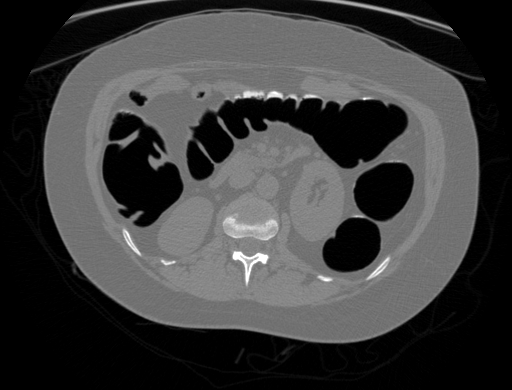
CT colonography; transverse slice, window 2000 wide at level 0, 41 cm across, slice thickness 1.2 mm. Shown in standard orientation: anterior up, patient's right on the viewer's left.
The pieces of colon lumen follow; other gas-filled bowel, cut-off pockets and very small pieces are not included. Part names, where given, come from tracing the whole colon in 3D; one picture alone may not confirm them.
Positions are pixels; a box gives two corners and an outline is an SVG path.
Patient prone (lying on the front): fluid settles along the front wall.
Height: about 10 cm above the top of the iliac crests. 6 separate pieces of colon lumen.
Ascending colon near the cecum, on the patient's right, at outline M120 109L132 111L155 131L164 150L153 140L152 146L159 157L149 153L147 162L155 171L166 163L174 165L182 185L178 197L147 225L134 222L144 213L141 209L127 217L120 212L128 208L117 201L103 175L107 146L116 144L122 150L139 137V127L122 138L110 139Z: 3.8 cm wide, a little fluid, up to 6 mm deep, fluid at x1=118 y1=109 x2=132 y2=115. Right colic (hepatic) flexure, on the patient's right, at outline M190 141H193L196 144L200 151L212 164L213 168L206 177L199 179L195 178L190 171L187 157L188 145Z: 1.7 cm wide, gas-filled, no fluid. Transverse colon running into the right colic (hepatic) flexure, on the patient's right, at outline M209 112L215 115L216 122L232 141L231 150L222 160L217 162L210 156L203 144L194 136V128L200 125L203 117Z: 2.1 cm wide, gas-filled, no fluid. Transverse colon, on the patient's left, at outline M245 91H276L298 97L312 94L321 101V111L332 102L338 105L339 112L353 101L370 97L387 108L393 105L401 109L406 124L374 157L366 161L358 158L354 166L343 167L312 134L288 121L264 117L266 127L257 130L245 116L242 120L248 133L236 137L217 114L229 97Z: 4.5 cm wide, about 5% fluid, contrast-tagged, about 540 HU, up to 10 mm deep, fluid at x1=228 y1=91 x2=317 y2=102. Descending colon, on the patient's left, at x1=323 y1=218 x2=379 y2=271: 3.6 cm wide, gas only. Transverse colon, on the patient's left, at x1=354 y1=163 x2=412 y2=220: 4.0 cm wide, gas only.